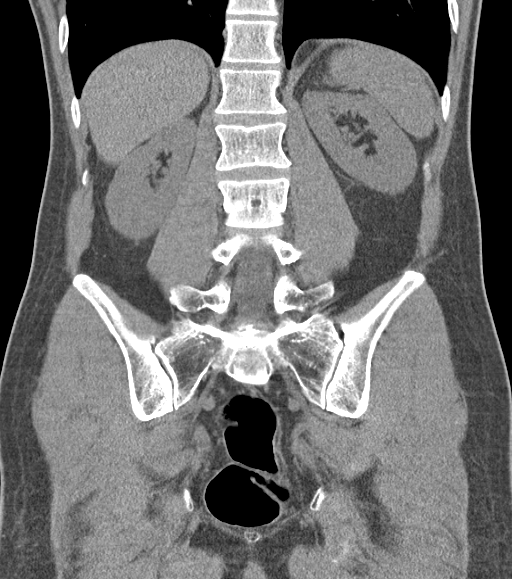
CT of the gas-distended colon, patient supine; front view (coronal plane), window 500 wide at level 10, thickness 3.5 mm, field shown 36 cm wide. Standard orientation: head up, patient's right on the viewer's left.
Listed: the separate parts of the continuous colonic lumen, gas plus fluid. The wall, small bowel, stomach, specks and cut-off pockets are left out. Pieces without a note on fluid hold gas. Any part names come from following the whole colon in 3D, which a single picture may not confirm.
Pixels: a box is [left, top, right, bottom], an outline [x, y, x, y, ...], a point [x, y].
Colon lumen: 2 pieces.
Rectum, near the midline, at outline [233, 466, 246, 473, 250, 484, 276, 506, 277, 513, 269, 521, 245, 525, 222, 520, 210, 510, 206, 498, 210, 483, 221, 472]: 3.3 cm wide. Rectosigmoid region, near the midline, at [226, 398, 274, 470]: 2.7 cm wide.